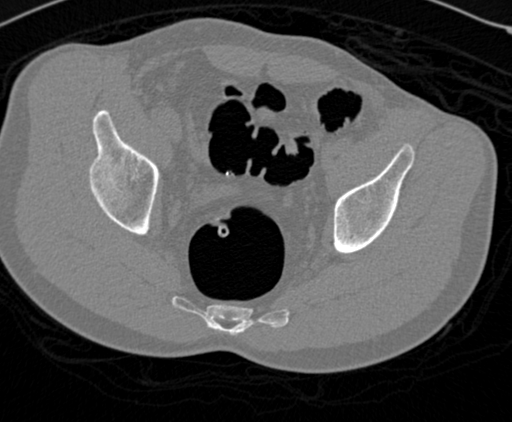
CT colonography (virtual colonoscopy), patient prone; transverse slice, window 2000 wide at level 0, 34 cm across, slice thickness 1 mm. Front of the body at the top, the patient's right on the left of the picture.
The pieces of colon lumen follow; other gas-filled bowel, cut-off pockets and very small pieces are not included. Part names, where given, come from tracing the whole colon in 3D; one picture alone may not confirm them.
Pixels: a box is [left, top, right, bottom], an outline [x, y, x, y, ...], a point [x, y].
Height: about 12 cm below the iliac crests. 4 separate pieces of colon lumen.
| Part | Side | Place | Width | Content |
| --- | --- | --- | --- | --- |
| rectum near the sigmoid colon | near the midline | [189, 207, 283, 299] | 4.5 cm | filled with gas |
| sigmoid colon | near the midline | outline [230, 100, 239, 102, 248, 113, 249, 119, 244, 125, 253, 126, 250, 134, 253, 140, 261, 127, 274, 132, 277, 143, 270, 151, 272, 156, 283, 146, 287, 156, 295, 157, 299, 153, 296, 139, 306, 137, 308, 141, 302, 144, 312, 151, 307, 173, 287, 184, 273, 184, 264, 177, 265, 166, 256, 175, 251, 174, 251, 157, 245, 161, 243, 173, 235, 174, 231, 169, 222, 172, 216, 168, 209, 155, 213, 136, 209, 126, 214, 111] | 2.8 cm | filled with gas |
| sigmoid colon | near the midline | [253, 83, 284, 110] | 1.3 cm | gas only |
| sigmoid colon | on the patient's left | [318, 89, 361, 131] | 1.9 cm | filled with gas |